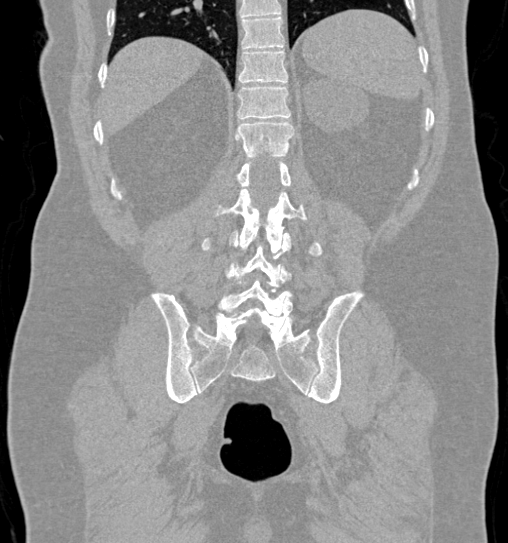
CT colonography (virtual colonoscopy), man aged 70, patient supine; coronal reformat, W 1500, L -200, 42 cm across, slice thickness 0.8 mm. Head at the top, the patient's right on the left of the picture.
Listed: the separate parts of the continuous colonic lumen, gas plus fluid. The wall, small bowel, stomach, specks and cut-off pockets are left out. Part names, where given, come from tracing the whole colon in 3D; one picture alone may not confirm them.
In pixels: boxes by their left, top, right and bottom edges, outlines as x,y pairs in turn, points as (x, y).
The open lumen of the colon shows in one place.
1. Rectum, near the midline: (l=221, t=403, r=290, b=481); 4.7 cm wide; no fluid.